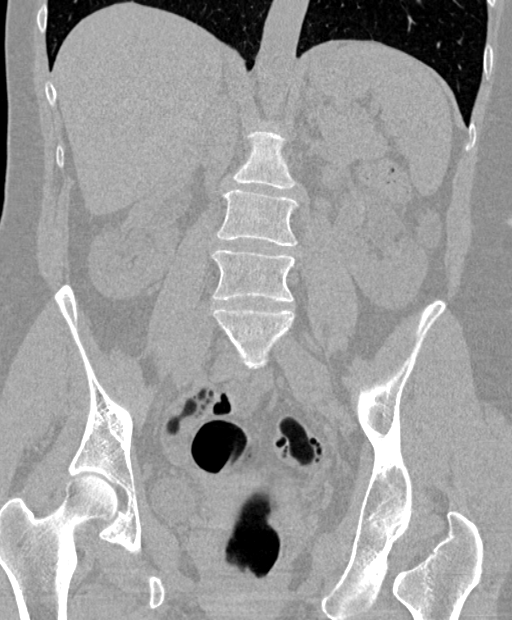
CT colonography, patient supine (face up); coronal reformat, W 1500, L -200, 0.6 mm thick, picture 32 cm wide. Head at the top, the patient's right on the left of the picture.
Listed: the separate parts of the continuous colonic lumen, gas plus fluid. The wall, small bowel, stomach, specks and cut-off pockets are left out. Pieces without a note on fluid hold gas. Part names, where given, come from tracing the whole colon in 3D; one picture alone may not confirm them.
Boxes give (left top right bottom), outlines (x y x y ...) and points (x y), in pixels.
4 separate pieces of colon lumen.
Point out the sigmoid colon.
On the patient's left, outline (285 423 292 423 296 427 301 428 304 437 298 438 301 443 306 442 306 444 310 448 310 450 307 451 311 452 311 455 308 456 309 458 306 459 304 456 302 459 298 458 296 455 293 454 290 438 287 436 286 432 283 432 284 427 282 425 284 425), 0.9 cm wide.
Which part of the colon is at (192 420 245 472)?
Rectosigmoid region, 2.4 cm wide.
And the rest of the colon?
Rectum, near the midline, outline (262 502 265 503 264 509 267 510 263 512 264 523 275 533 278 549 276 558 267 572 257 574 247 563 242 564 234 552 230 554 227 550 231 539 235 537 237 526 243 520 243 512 247 513 246 509 253 506 250 505 251 503 262 506), 2.6 cm wide.
Descending colon, on the patient's left, (418 213 440 242), 1.3 cm wide, fluid-filled, almost no gas, untagged (20 HU).